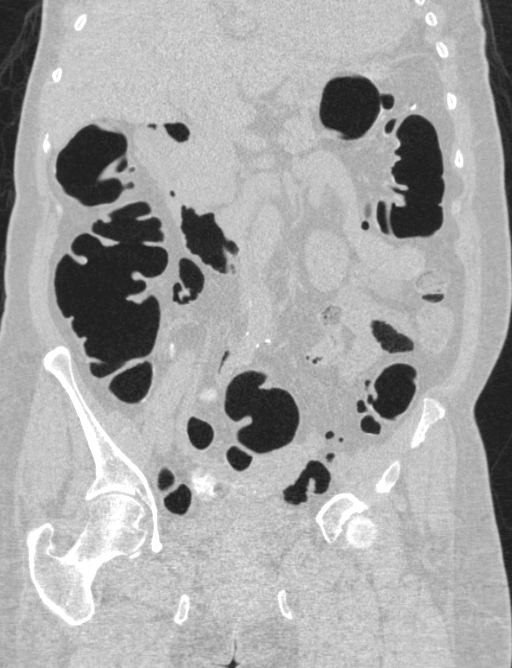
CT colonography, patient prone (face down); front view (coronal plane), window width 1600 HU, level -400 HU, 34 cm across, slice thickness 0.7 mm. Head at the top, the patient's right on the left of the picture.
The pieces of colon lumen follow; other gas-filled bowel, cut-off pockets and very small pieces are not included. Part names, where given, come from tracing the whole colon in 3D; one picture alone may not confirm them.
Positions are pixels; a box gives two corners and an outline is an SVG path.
The open lumen of the colon shows in 9 places.
Ascending colon, on the patient's right, at outline M137 203L147 205L148 211L134 219L139 222L156 218L161 234L160 240L141 243L163 249L166 262L155 275L132 271L130 278L144 282V287L124 298L138 305L154 298L157 328L147 354L130 357L110 373L98 376L92 372L91 364L105 362L87 353L88 338L79 336L73 328V315H64L58 303L56 272L66 255L81 266L88 262L87 256L72 248L81 235L96 238L103 247L116 246L120 241L94 232V224L110 223L113 212Z: 4.1 cm wide, gas only. Right colic (hepatic) flexure, on the patient's right, at x1=57 y1=126 x2=125 y2=204: 2.9 cm wide, filled with gas. Cecum, on the patient's right, at x1=110 y1=362 x2=150 y2=401: 2.1 cm wide, gas-filled, no fluid. Sigmoid colon, near the midline, at x1=225 y1=373 x2=297 y2=452: 3.0 cm wide, filled with gas. Left colic (splenic) flexure, on the patient's left, at x1=320 y1=77 x2=392 y2=138: 3.6 cm wide, gas-filled, no fluid. Sigmoid-descending junction, on the patient's left, at x1=361 y1=416 x2=379 y2=432: 0.9 cm wide, no fluid. Sigmoid-descending junction, on the patient's left, at x1=368 y1=364 x2=414 y2=418: 2.4 cm wide, filled with gas. Transverse colon, on the patient's left, at x1=378 y1=203 x2=386 y2=232: 0.5 cm wide, gas-filled, no fluid. Transverse colon near the left colic (splenic) flexure, on the patient's left, at x1=390 y1=115 x2=443 y2=236: 2.8 cm wide, filled with gas.